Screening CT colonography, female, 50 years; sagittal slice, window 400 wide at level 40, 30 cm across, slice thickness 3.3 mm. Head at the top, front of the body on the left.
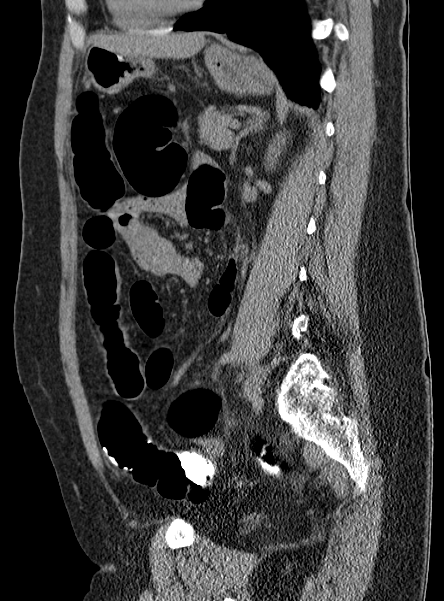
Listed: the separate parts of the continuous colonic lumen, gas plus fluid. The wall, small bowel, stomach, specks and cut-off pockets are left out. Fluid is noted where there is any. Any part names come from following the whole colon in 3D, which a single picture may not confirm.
Pixels: a box is [left, top, right, bottom], an outline [x, y, x, y, ...], a point [x, y].
The fluid lies against the posterior wall of the bowel, so the patient is supine (lying on the back).
The plane lies 4 cm left of the midline. Colon lumen: 5 pieces.
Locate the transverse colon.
Outline [90, 113, 99, 117, 101, 147, 108, 154, 107, 159, 121, 179, 123, 187, 123, 192, 105, 206, 94, 206, 89, 199, 84, 198, 76, 177, 75, 158, 80, 153, 73, 146, 73, 123, 77, 117], 2.5 cm wide; [80, 95, 93, 109], 0.9 cm wide.
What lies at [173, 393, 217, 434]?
Sigmoid colon, 2.5 cm wide.
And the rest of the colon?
Sigmoid colon, outline [113, 406, 130, 414, 145, 443, 158, 454, 206, 456, 213, 472, 202, 483, 194, 484, 206, 494, 204, 498, 194, 499, 193, 482, 188, 477, 183, 478, 181, 495, 164, 495, 158, 489, 160, 471, 153, 483, 139, 481, 132, 466, 121, 465, 109, 453, 109, 448, 101, 441, 99, 425, 107, 409], 2.5 cm wide, 20% of it is fluid, tagged (1360 HU), up to 25 mm deep, fluid at [176, 453, 213, 483].
Descending colon, [114, 98, 185, 194], 2.9 cm wide.